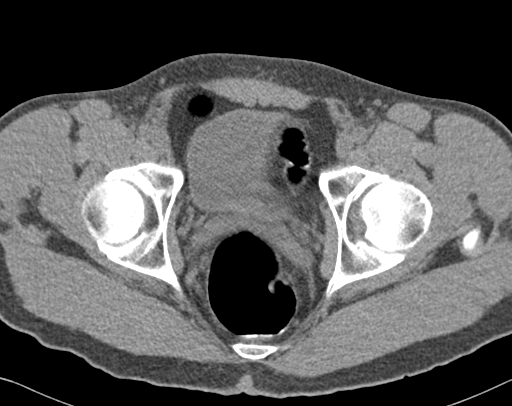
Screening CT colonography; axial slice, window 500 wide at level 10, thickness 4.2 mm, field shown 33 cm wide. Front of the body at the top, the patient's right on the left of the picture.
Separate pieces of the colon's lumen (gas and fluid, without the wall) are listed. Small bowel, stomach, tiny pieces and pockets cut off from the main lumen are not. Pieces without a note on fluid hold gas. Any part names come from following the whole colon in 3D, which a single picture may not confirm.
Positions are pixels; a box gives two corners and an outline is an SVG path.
Patient supine: fluid settles along the back wall.
Level: about 14 cm below the top of the iliac crests. Colon lumen: 2 pieces.
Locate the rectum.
Near the midline, x1=210 y1=236 x2=294 y2=340, 3.6 cm wide, about 5% fluid, near 130 HU, up to 6 mm deep, fluid at x1=241 y1=332 x2=273 y2=340.
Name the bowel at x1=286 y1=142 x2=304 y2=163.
Sigmoid colon, 0.7 cm wide, gas, with bright residue at its wall.